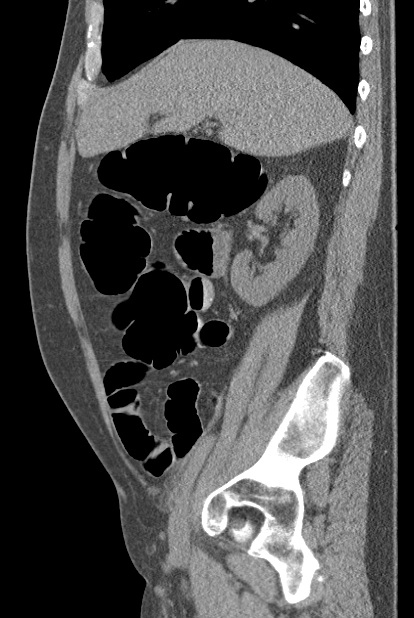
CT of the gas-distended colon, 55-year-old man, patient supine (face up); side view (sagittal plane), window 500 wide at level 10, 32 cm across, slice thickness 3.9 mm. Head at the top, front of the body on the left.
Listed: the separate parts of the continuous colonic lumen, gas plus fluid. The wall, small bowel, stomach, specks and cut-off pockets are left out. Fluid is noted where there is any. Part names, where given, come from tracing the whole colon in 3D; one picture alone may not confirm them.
Pixels: a box is [left, top, right, bottom], an outline [x, y, x, y, ...], a point [x, y].
The plane lies 6 cm right of the midline. 3 separate pieces of colon lumen.
1. Transverse colon: [81, 195, 149, 293]; 4.2 cm wide.
2. Transverse colon running into the right colic (hepatic) flexure: [99, 136, 264, 221]; 4.5 cm wide.
3. Cecum: outline [155, 272, 170, 274, 180, 282, 185, 297, 182, 315, 192, 312, 201, 323, 188, 336, 192, 347, 185, 352, 180, 345, 178, 351, 175, 347, 172, 360, 160, 367, 154, 365, 153, 357, 146, 361, 128, 353, 124, 347, 127, 330, 137, 317, 123, 323, 116, 317, 118, 310, 131, 300, 142, 275]; 4.1 cm wide; a little fluid, tagged bright, near 200 HU, up to 5 mm deep, fluid at [195, 318, 201, 326].